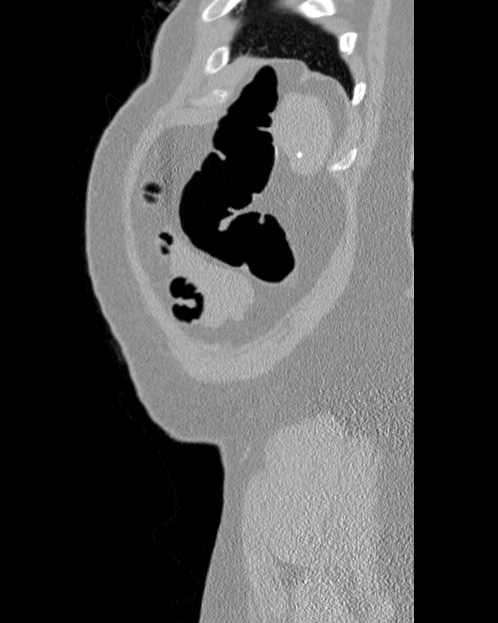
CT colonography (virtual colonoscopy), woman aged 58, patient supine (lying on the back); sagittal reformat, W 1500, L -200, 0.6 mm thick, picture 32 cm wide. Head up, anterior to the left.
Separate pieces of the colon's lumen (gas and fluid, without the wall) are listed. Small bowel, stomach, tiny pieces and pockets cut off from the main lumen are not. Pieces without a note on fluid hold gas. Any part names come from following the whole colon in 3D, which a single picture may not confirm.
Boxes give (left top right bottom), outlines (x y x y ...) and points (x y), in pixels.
The plane lies 13 cm left of the midline. One piece of colon lumen.
Colonic loop at outline (264 67 273 70 277 99 267 113 269 125 256 129 270 134 272 166 263 188 258 193 251 192 249 203 239 209 226 207 231 214 219 220 217 230 226 231 235 218 249 212 259 213 260 225 264 224 265 215 273 217 284 233 293 259 292 268 279 280 262 279 244 261 232 265 197 247 184 231 179 211 185 186 202 169 209 154 226 159 214 146 219 122): 3.1 cm wide.